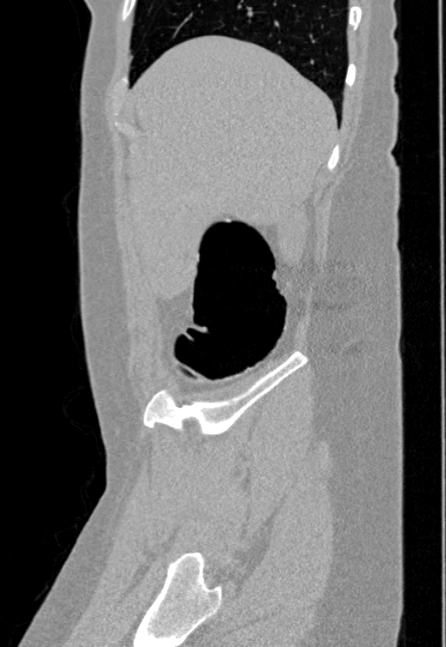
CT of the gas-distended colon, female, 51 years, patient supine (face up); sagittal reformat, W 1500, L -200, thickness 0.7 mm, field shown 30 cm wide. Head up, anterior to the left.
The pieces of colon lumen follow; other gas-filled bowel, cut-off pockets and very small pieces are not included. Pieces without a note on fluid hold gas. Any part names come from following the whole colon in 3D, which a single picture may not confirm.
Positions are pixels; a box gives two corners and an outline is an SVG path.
The plane lies 9 cm right of the midline. The open lumen of the colon shows in one place.
1. Colon: x1=175 y1=222 x2=285 y2=379; 5.4 cm wide.